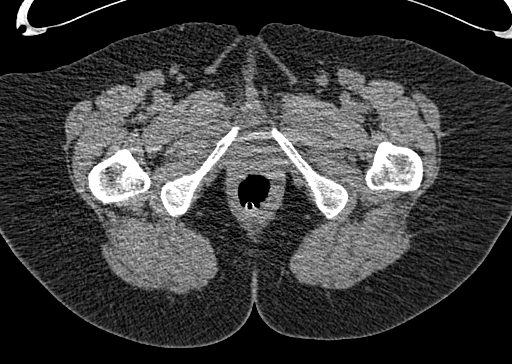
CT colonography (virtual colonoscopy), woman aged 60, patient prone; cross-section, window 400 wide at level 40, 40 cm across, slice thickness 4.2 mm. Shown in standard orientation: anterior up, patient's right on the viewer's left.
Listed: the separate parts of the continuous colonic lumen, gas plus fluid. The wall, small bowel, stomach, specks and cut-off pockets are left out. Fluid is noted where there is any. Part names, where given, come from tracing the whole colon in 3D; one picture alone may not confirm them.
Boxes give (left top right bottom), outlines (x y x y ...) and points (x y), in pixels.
The slice lies about 18 cm below the iliac crests. Colon lumen: one piece.
| Part | Side | Place | Width |
| --- | --- | --- | --- |
| rectum | near the midline | (239 177 268 204) | 1.7 cm |